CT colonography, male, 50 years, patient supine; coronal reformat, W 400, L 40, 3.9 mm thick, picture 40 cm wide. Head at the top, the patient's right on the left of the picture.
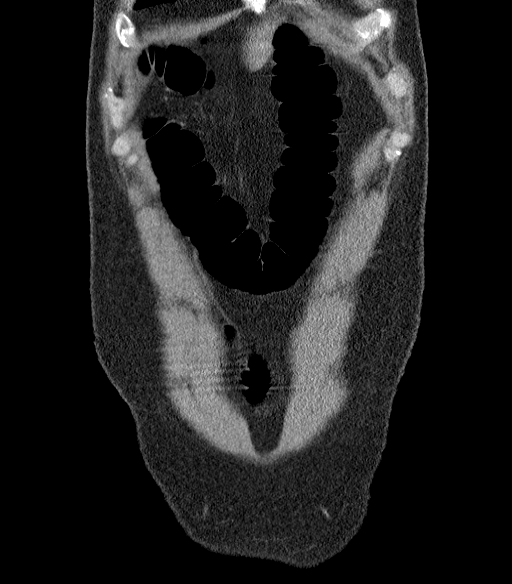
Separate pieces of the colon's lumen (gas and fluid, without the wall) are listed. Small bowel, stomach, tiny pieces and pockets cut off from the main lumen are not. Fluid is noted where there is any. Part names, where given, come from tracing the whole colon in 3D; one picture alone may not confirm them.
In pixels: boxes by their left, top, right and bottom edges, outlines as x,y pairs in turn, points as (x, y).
The open lumen of the colon shows in 4 places.
1. Colon, on the patient's right: (l=148, t=122, r=160, b=133); 0.5 cm wide.
2. Colon, across the midline: outline (286,28,318,53,314,66,333,77,332,89,321,94,338,105,326,119,333,146,324,172,331,190,323,230,300,272,276,288,253,291,215,275,173,216,151,140,170,125,198,140,201,158,180,171,202,163,211,168,213,181,205,189,217,187,219,195,209,207,223,198,240,207,245,223,227,244,246,232,255,234,259,249,253,263,259,260,260,274,266,244,293,259,273,239,272,226,299,226,277,220,271,208,275,192,285,191,275,183,278,171,299,168,286,164,284,155,309,148,287,140,304,130,287,131,281,123,285,103,306,97,282,99,273,92,281,75,277,66,285,64,276,52,294,47,275,43); 3.5 cm wide.
3. Colon, on the patient's right: (l=166, t=51, r=204, b=92); 2.8 cm wide.
4. Colon, near the midline: (l=248, t=365, r=266, b=386); 1.2 cm wide.